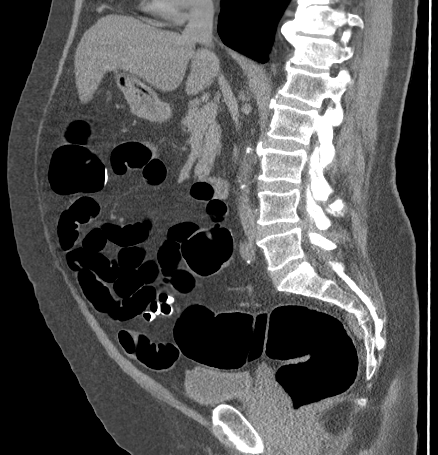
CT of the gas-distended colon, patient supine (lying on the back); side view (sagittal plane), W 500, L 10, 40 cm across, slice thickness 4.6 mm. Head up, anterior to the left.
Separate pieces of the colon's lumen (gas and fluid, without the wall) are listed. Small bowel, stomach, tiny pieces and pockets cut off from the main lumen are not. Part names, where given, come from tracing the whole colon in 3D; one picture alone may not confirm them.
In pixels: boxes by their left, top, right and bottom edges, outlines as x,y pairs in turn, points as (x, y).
The plane lies 1 cm right of the midline. 7 separate pieces of colon lumen.
| Part | Place | Width | Content |
| --- | --- | --- | --- |
| transverse colon | (l=50, t=146, r=103, b=193) | 3.2 cm | gas, with bright residue at its wall |
| transverse colon | (l=68, t=124, r=86, b=141) | 1.2 cm | gas-filled, no fluid |
| sigmoid colon | (l=175, t=273, r=192, b=290) | 1.4 cm | no fluid |
| sigmoid colon near the rectum | (l=175, t=307, r=251, b=368) | 4.6 cm | no fluid |
| sigmoid colon | outline (217,225,219,229,225,230,230,236,230,253,214,271,202,274,191,267,185,258,182,250,183,243,186,244,196,235,202,234,217,250,219,246,213,232) | 2.7 cm | no fluid |
| upper rectum or lowest sigmoid colon | outline (259,316,265,316,261,350,259,355,250,358,253,340,256,332,257,318) | 0.9 cm | filled with gas |
| rectum near the sigmoid colon | (l=267, t=307, r=356, b=407) | 4.5 cm | gas-filled, no fluid |